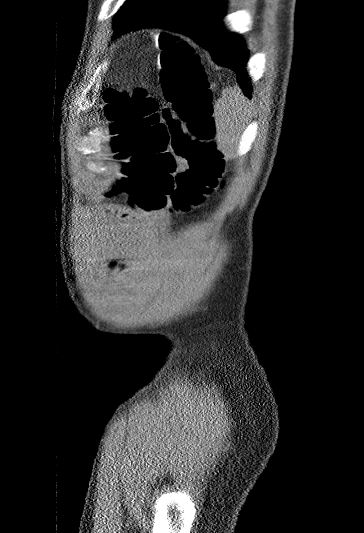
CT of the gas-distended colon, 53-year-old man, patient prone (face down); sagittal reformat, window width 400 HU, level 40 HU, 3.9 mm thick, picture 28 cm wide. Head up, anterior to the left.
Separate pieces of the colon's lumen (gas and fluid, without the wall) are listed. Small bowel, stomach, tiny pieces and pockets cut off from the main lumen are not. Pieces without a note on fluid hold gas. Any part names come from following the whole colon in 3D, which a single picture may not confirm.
Positions are pixels; a box gives two corners and an outline is an SVG path.
The plane lies 14 cm left of the midline. Colon lumen: 4 pieces.
1. Colonic loop: outline M108 90L116 91L131 102L135 90H140L143 100L147 98L155 103L154 110L139 118L143 120L156 114L157 121L147 127L161 124L167 135L164 149L150 153L169 154L173 160L174 168L166 172L171 178L170 191H157L164 196L161 206L147 208L138 204L132 191L123 188L125 179L131 178L127 171L134 155L118 156L124 150L117 148L114 138L122 133L113 132V125L120 121L114 119L106 107L117 105L115 101L105 100Z; 2.8 cm wide.
2. Colonic loop: x1=156 y1=34 x2=173 y2=47; 0.9 cm wide; almost all gas.
3. Colonic loop: x1=161 y1=42 x2=211 y2=121; 3.0 cm wide.
4. Colonic loop: x1=190 y1=118 x2=212 y2=137; 1.2 cm wide.